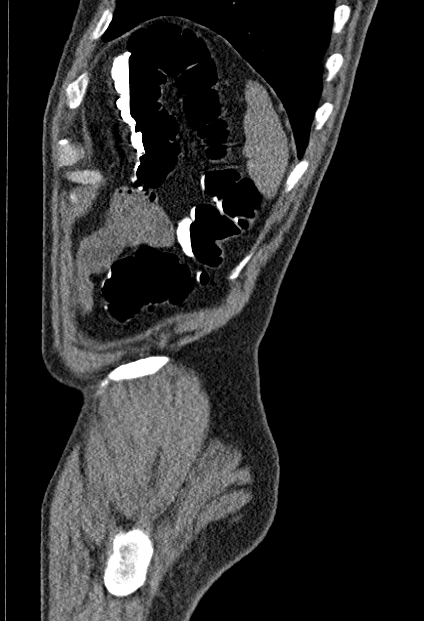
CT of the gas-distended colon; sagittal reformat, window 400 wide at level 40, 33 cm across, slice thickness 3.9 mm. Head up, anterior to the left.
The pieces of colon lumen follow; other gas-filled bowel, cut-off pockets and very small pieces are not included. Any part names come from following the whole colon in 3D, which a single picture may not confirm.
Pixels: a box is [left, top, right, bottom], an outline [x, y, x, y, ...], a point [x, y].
Position: prone (lying on the front), as the fluid layers on the anterior side.
The plane lies 13 cm left of the midline. The open lumen of the colon shows in 8 places.
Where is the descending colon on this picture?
Outline [204, 205, 209, 205, 220, 217, 229, 220, 238, 231, 233, 231, 221, 238, 212, 237, 210, 239, 219, 250, 211, 256, 214, 259, 219, 258, 215, 263, 204, 261, 196, 254, 186, 253, 177, 237, 179, 223, 183, 220, 191, 220, 190, 223, 194, 224, 196, 219, 192, 218, 192, 209], 2.4 cm wide, fluid fills about 20%, contrast-tagged, about 980 HU, up to 14 mm deep, fluid at [177, 220, 194, 255]; descending colon running into the left colic (splenic) flexure, [180, 61, 214, 92], 1.7 cm wide, no fluid; [185, 90, 218, 127], 2.3 cm wide, gas only; outline [218, 121, 223, 123, 224, 125, 219, 131, 225, 133, 221, 139, 216, 141, 208, 140, 208, 138, 214, 134, 213, 133, 203, 136, 201, 135, 200, 131, 203, 128], 0.9 cm wide, filled with gas; outline [217, 171, 230, 171, 238, 176, 232, 180, 234, 184, 239, 184, 244, 179, 252, 184, 259, 198, 258, 204, 251, 209, 252, 215, 242, 212, 227, 212, 223, 207, 219, 207, 214, 200, 215, 198, 225, 200, 226, 196, 219, 197, 217, 192, 212, 195, 206, 187, 203, 187, 202, 177], 2.3 cm wide, 5% of it is fluid, tagged bright, near 310 HU, up to 9 mm deep, fluid at [202, 176, 205, 187] and [214, 198, 224, 206]; [210, 147, 222, 155], 0.7 cm wide, gas-filled, no fluid.
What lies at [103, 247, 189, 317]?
Sigmoid colon, 3.5 cm wide, gas-filled, no fluid.
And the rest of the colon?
Left colic (splenic) flexure running into the transverse colon, outline [165, 24, 177, 28, 180, 37, 189, 32, 201, 43, 207, 56, 187, 63, 174, 75, 162, 66, 154, 67, 164, 80, 151, 80, 158, 95, 150, 98, 158, 105, 154, 112, 166, 113, 175, 123, 173, 138, 169, 136, 166, 140, 177, 151, 168, 171, 154, 187, 135, 171, 141, 157, 132, 143, 131, 126, 116, 104, 122, 93, 115, 87, 112, 69, 115, 59, 126, 52, 138, 55, 129, 48, 135, 34, 142, 30, 148, 33, 150, 27], 3.1 cm wide, about 15% fluid, tagged bright, near 1180 HU, fluid at outline [126, 52, 130, 53, 130, 114, 137, 123, 135, 129, 141, 130, 143, 146, 146, 153, 138, 153, 133, 145, 131, 126, 123, 119, 121, 110, 116, 104, 122, 93, 115, 87, 112, 69, 115, 59].